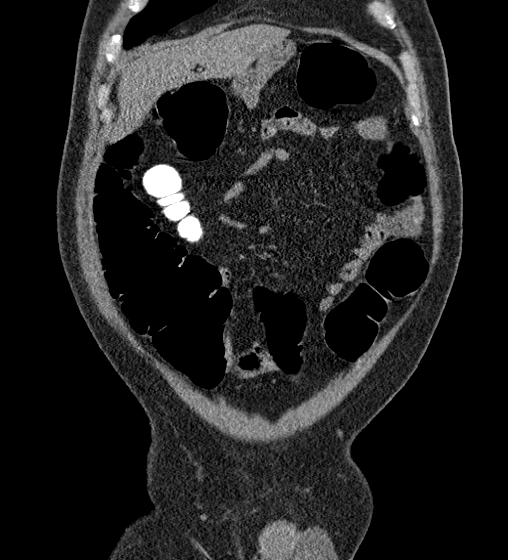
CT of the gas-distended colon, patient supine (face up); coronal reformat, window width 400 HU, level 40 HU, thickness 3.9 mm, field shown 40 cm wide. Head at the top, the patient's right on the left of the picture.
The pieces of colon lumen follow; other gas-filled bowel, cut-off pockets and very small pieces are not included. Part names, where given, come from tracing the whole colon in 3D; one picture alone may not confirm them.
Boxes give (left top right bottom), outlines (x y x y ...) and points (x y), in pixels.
The open lumen of the colon shows in 13 places.
| Part | Side | Place | Width | Content |
| --- | --- | --- | --- | --- |
| stretch from the ascending colon to the cecum | on the patient's right | outline (121 191 148 211 142 220 152 222 143 228 157 227 153 241 163 233 174 242 172 250 185 250 178 269 191 256 216 269 220 282 208 299 221 289 229 294 230 307 218 326 223 352 214 362 224 361 223 372 212 385 177 367 162 353 165 344 155 346 153 338 168 323 152 333 149 323 138 331 123 308 127 299 121 299 129 291 115 297 111 292 94 205 97 197) | 4.8 cm | gas only |
| ascending colon | on the patient's right | (97 166 120 190) | 1.5 cm | no fluid |
| ascending colon | on the patient's right | (106 137 139 167) | 1.8 cm | gas-filled, no fluid |
| transverse colon | on the patient's right | outline (156 166 170 167 178 176 179 187 175 192 180 197 178 202 184 203 187 206 187 211 178 219 167 215 166 209 168 206 160 202 164 198 163 196 155 196 144 186 144 176) | 2.4 cm | filled with fluid, tagged bright, near 1090 HU |
| right colic (hepatic) flexure | on the patient's right | (158 95 168 113) | 0.7 cm | filled with gas |
| right colic (hepatic) flexure running into the ascending colon | on the patient's right | (166 83 226 146) | 3.9 cm | gas-filled, no fluid |
| transverse colon | on the patient's right | (179 217 199 238) | 1.4 cm | filled with fluid, contrast-tagged, about 1180 HU |
| right colic (hepatic) flexure running into the ascending colon | on the patient's right | (182 147 210 158) | 0.7 cm | filled with gas |
| sigmoid colon | on the patient's left | outline (264 291 275 299 290 297 302 308 301 332 298 341 294 344 299 349 296 354 297 361 293 367 283 366 276 358 276 354 271 351 268 322 263 318 265 308 257 306 257 296) | 2.8 cm | gas-filled, no fluid |
| descending colon running into the left colic (splenic) flexure | on the patient's left | (298 44 373 104) | 4.4 cm | no fluid |
| sigmoid colon | on the patient's left | outline (365 286 382 300 384 311 377 318 361 309 362 314 375 325 376 331 371 342 361 352 349 358 328 343 326 320 332 311 348 303) | 3.4 cm | gas-filled, no fluid |
| sigmoid colon | on the patient's left | (368 241 427 296) | 3.8 cm | gas-filled, no fluid |
| descending colon | on the patient's left | outline (400 152 404 152 403 154 406 157 413 158 415 163 420 167 423 183 414 190 407 188 403 191 400 198 390 201 386 200 380 191 387 173 387 162 395 161 397 153) | 2.4 cm | filled with gas |